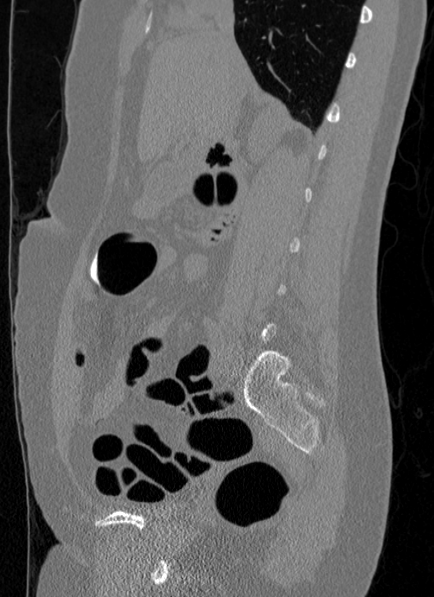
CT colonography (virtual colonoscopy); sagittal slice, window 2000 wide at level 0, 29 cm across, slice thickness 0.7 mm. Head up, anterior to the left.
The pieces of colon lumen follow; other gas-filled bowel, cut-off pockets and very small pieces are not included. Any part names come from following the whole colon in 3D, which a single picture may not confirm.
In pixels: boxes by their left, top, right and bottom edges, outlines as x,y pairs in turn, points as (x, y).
The fluid lies against the anterior wall of the bowel, so the patient is prone.
The plane lies 3 cm right of the midline. 5 separate pieces of colon lumen.
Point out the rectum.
(l=216, t=462, r=287, b=526), 3.8 cm wide, gas only.
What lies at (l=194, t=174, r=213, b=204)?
Right colic (hepatic) flexure, 1.2 cm wide, gas only.
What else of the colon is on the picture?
Transverse colon, (l=90, t=234, r=156, b=293), 3.4 cm wide, about 10% fluid, tagged bright, near 1000 HU, up to 8 mm deep, fluid at (l=90, t=253, r=101, b=285).
Sigmoid colon, (l=188, t=418, r=251, b=460), 2.7 cm wide, no fluid.
Right colic (hepatic) flexure, (l=217, t=173, r=236, b=203), 1.3 cm wide, gas-filled, no fluid.